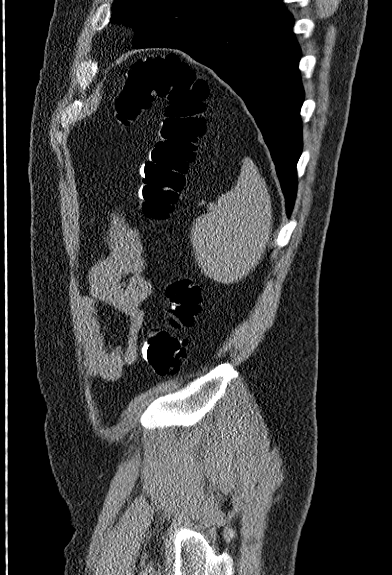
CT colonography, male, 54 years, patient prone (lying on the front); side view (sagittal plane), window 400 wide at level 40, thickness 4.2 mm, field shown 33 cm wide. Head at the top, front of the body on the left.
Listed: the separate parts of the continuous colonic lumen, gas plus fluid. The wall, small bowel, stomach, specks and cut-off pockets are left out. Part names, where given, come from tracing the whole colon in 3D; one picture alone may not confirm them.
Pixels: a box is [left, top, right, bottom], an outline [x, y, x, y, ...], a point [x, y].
The plane lies 12 cm left of the midline. 4 separate pieces of colon lumen.
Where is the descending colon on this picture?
Outline [187, 118, 193, 119, 201, 128, 188, 140, 193, 148, 184, 149, 191, 152, 192, 157, 179, 158, 186, 163, 184, 171, 173, 167, 169, 169, 171, 173, 180, 175, 184, 181, 179, 190, 168, 184, 160, 186, 162, 192, 174, 193, 176, 199, 163, 204, 170, 207, 167, 212, 153, 214, 147, 210, 146, 205, 152, 203, 139, 195, 141, 187, 151, 186, 144, 181, 147, 179, 146, 164, 159, 165, 152, 155, 154, 150, 161, 150, 157, 146, 160, 142, 168, 147, 171, 145, 167, 142, 172, 138, 162, 134, 166, 120], 2.0 cm wide, under 5% fluid, tagged bright, near 540 HU, up to 5 mm deep, fluid at [139, 187, 144, 198]; outline [187, 281, 184, 286, 187, 289, 197, 287, 197, 296, 200, 299, 195, 302, 195, 304, 199, 307, 199, 310, 189, 315, 191, 318, 190, 323, 184, 323, 181, 318, 175, 313, 180, 311, 177, 307, 180, 307, 183, 303, 180, 300, 175, 301, 171, 299, 176, 297, 179, 292, 176, 291, 169, 295, 169, 291, 173, 286], 1.4 cm wide, filled with gas.
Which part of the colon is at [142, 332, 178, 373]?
Junction of the sigmoid and descending colon, 2.0 cm wide, fluid fills about 10%, tagged bright, near 760 HU, up to 9 mm deep, fluid at [142, 343, 152, 360].
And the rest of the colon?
Left colic (splenic) flexure, outline [169, 55, 177, 58, 178, 67, 186, 64, 186, 71, 194, 76, 187, 86, 189, 92, 198, 82, 204, 84, 205, 96, 198, 100, 197, 109, 183, 115, 169, 115, 167, 109, 177, 104, 172, 102, 187, 94, 182, 91, 169, 98, 176, 87, 171, 83, 163, 95, 152, 86, 148, 94, 152, 99, 145, 99, 144, 106, 137, 106, 137, 111, 128, 118, 117, 109, 116, 102, 123, 100, 122, 93, 127, 94, 125, 86, 130, 80, 133, 67, 147, 60, 154, 64, 156, 58, 166, 62], 2.2 cm wide, no fluid.